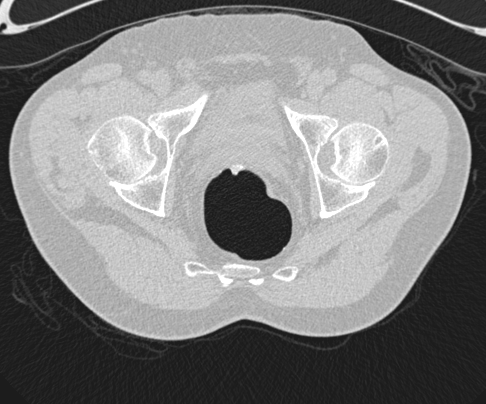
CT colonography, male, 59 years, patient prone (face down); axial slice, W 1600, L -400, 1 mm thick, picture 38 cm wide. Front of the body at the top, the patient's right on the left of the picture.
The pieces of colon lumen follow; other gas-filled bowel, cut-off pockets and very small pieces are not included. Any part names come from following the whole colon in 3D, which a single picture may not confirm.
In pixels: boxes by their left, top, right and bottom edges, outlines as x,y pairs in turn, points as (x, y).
Level: about 13 cm below the iliac crests. The open lumen of the colon shows in one place.
1. Rectum, near the midline: (l=204, t=166, r=291, b=259); 5.4 cm wide; under 5% fluid, tagged bright, near 240 HU, up to 5 mm deep, fluid at (l=237, t=166, r=244, b=171).
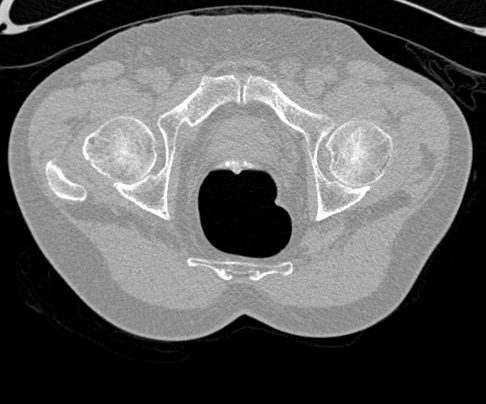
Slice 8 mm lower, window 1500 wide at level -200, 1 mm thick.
One piece of colon lumen.
1. Rectum, near the midline: (l=198, t=160, r=291, b=257); 5.9 cm wide; 5% of it is fluid, contrast-tagged, about 230 HU, up to 12 mm deep, fluid at (l=213, t=160, r=260, b=174).
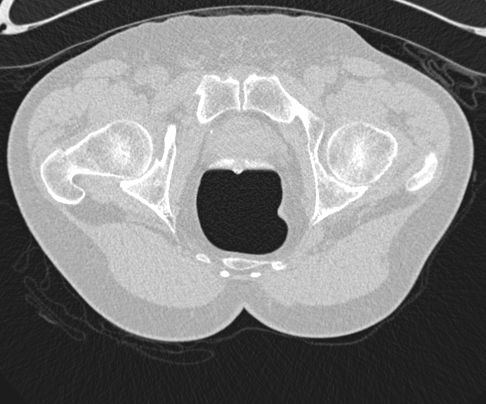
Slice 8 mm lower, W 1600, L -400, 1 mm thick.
One piece of colon lumen.
1. Rectum, near the midline: (l=197, t=159, r=286, b=253); 6.3 cm wide; 10% of it is fluid, tagged (210 HU), up to 13 mm deep, fluid at (l=208, t=159, r=273, b=174).